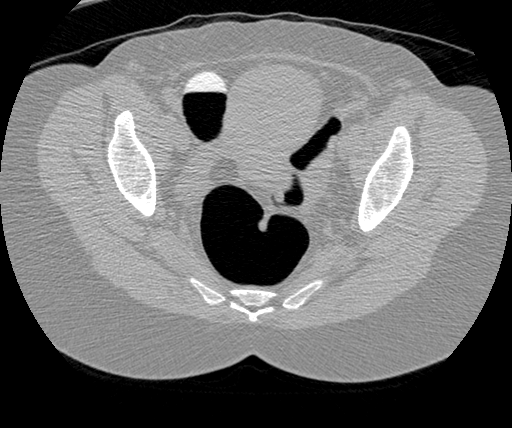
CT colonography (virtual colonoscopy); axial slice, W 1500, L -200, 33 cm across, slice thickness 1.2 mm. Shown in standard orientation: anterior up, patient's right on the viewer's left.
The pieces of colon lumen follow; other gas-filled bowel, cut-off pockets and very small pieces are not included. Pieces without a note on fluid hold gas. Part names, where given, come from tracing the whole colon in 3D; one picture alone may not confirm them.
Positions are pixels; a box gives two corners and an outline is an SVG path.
Patient prone: fluid settles along the anterior wall.
Height: about 9 cm below the top of the iliac crests. The open lumen of the colon shows in 4 places.
| Part | Side | Place | Width | Content |
| --- | --- | --- | --- | --- |
| cecum | on the patient's right | x1=183 y1=71 x2=225 y2=140 | 2.7 cm | about 30% fluid, tagged (470 HU), up to 16 mm deep, fluid at x1=184 y1=71 x2=225 y2=94 |
| rectum near the sigmoid colon | near the midline | x1=201 y1=185 x2=308 y2=284 | 3.7 cm | gas |
| sigmoid colon | near the midline | x1=285 y1=185 x2=302 y2=204 | 0.9 cm | gas |
| sigmoid colon | on the patient's left | outline M331 118L339 121L340 124L338 126V130L329 135L321 150L308 160V163L302 169L292 164L290 160L292 155L308 143L311 138L329 122Z | 1.0 cm | gas |
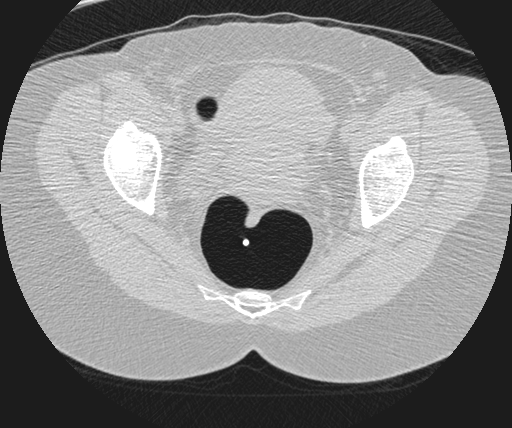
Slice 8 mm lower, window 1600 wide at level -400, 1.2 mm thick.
2 separate pieces of colon lumen.
| Part | Side | Place | Width |
| --- | --- | --- | --- |
| cecum | on the patient's right | x1=197 y1=99 x2=216 y2=117 | 1.1 cm |
| rectum near the sigmoid colon | across the midline | x1=201 y1=196 x2=311 y2=289 | 4.1 cm |
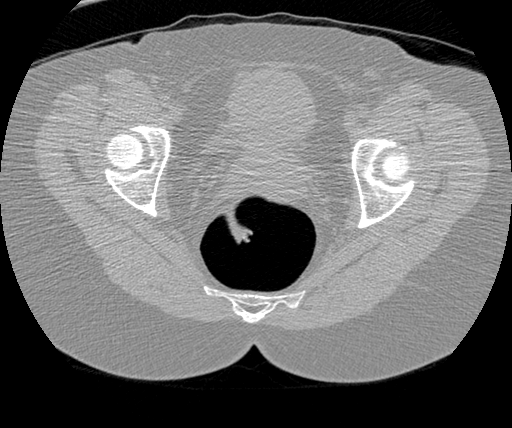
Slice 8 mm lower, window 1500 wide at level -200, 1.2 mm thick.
One piece of colon lumen.
| Part | Side | Place | Width |
| --- | --- | --- | --- |
| rectum near the sigmoid colon | across the midline | x1=200 y1=198 x2=315 y2=290 | 4.0 cm |